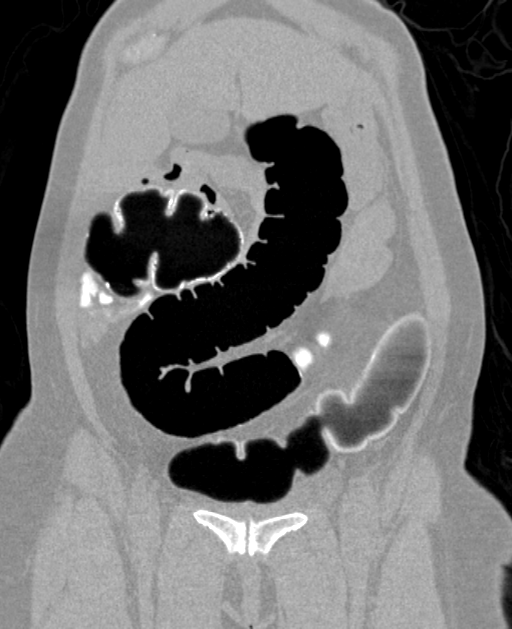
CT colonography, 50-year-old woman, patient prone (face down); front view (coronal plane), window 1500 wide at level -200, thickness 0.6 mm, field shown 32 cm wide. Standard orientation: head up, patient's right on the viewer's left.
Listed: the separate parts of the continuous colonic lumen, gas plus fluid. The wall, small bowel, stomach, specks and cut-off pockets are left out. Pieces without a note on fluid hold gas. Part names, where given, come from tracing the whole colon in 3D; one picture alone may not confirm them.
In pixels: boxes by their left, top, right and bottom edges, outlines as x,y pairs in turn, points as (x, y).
4 separate pieces of colon lumen.
1. Stretch from the ascending colon to the cecum, on the patient's right: (l=87, t=186, r=240, b=294); 5.8 cm wide; gas-filled; some tagged residue lies along the wall.
2. Transverse colon, across the midline: outline (281,115,294,117,297,130,324,131,339,151,347,200,335,217,339,241,321,264,321,281,262,335,224,351,216,344,214,356,204,361,188,357,185,365,160,365,157,378,177,368,187,371,188,394,196,371,217,368,223,376,227,363,277,350,290,360,299,382,277,403,225,429,194,437,165,432,132,403,122,382,120,347,138,316,154,318,149,308,157,298,174,295,180,302,189,290,196,300,198,285,223,287,221,277,237,264,256,265,247,255,254,243,268,242,259,237,260,225,266,217,285,216,266,211,267,191,280,189,265,172,275,162,254,158,247,131); 4.1 cm wide.
3. Sigmoid colon, across the midline: outline (409,316,422,319,430,329,430,364,415,398,381,437,370,438,359,450,339,450,329,445,328,458,321,466,312,471,297,469,290,489,275,502,224,502,223,498,199,489,176,484,168,476,169,460,186,447,240,444,255,439,287,446,290,438,304,427,307,413,316,408,322,392,338,391,350,398,381,337,398,319); 3.8 cm wide; part gas, part fluid.
4. Transverse colon, on the patient's left: (l=294, t=349, r=313, b=367); 1.0 cm wide; fluid-filled, almost no gas, contrast-tagged, about 680 HU.